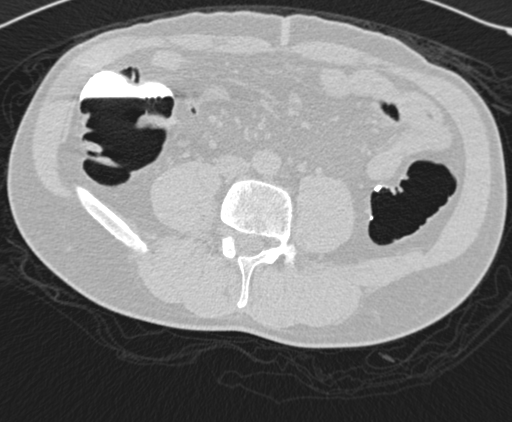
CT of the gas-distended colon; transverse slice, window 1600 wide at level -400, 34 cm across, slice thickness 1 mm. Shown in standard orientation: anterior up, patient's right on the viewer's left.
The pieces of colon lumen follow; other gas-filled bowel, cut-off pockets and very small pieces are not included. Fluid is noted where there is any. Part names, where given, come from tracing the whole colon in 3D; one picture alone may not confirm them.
Pixels: a box is [left, top, right, bottom], an outline [x, y, x, y, ...], a point [x, y].
Position: prone, as the fluid layers on the front side.
The slice lies at the iliac crests. 2 separate pieces of colon lumen.
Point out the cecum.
On the patient's right, outline [101, 72, 119, 75, 133, 85, 161, 84, 170, 91, 172, 99, 168, 116, 146, 107, 137, 117, 135, 129, 161, 129, 164, 139, 154, 159, 130, 170, 124, 181, 115, 184, 99, 182, 84, 168, 86, 160, 112, 168, 122, 166, 102, 155, 104, 148, 99, 143, 84, 138, 94, 130, 87, 126, 91, 113, 81, 109, 81, 93, 89, 79], 3.4 cm wide, 25% of it is fluid, tagged (1380 HU), up to 20 mm deep, fluid at [81, 72, 171, 101].
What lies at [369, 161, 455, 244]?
Junction of the sigmoid and descending colon, 2.8 cm wide, gas-filled; some tagged residue lies along the wall.